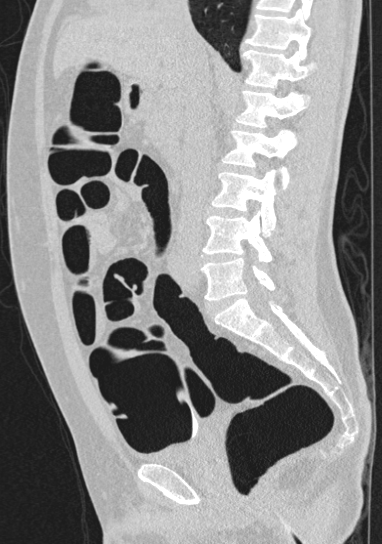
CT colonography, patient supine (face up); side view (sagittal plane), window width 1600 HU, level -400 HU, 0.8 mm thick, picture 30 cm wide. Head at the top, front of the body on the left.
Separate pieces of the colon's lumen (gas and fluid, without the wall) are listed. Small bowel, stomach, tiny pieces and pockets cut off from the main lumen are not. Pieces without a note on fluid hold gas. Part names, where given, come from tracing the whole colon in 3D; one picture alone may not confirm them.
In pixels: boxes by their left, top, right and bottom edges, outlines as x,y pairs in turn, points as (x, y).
The plane lies 1 cm right of the midline. 9 separate pieces of colon lumen.
1. Colon: (l=48, t=149, r=110, b=183); 2.5 cm wide.
2. Colon: (l=53, t=128, r=70, b=143); 1.1 cm wide.
3. Colon: (l=70, t=72, r=120, b=131); 3.3 cm wide.
4. Colon: (l=90, t=348, r=191, b=452); 5.0 cm wide; gas-filled; some tagged residue lies along the wall.
5. Colon: (l=92, t=135, r=118, b=143); 0.7 cm wide.
6. Colon: outline (121,328,131,328,138,330,145,337,141,342,142,343,146,343,152,340,158,341,163,344,164,349,139,349,135,347,125,348,110,344,109,339,111,334,117,329); 1.6 cm wide.
7. Colon: outline (160,275,167,275,179,287,179,298,194,303,214,340,226,339,238,352,248,353,288,376,289,382,262,398,247,395,234,403,221,398,194,362,189,347,154,306); 3.7 cm wide.
8. Colon: outline (186,369,194,372,210,390,213,396,213,408,210,413,205,416,201,416,193,405,186,380); 1.7 cm wide.
9. Colon: outline (298,385,315,391,327,405,333,417,330,429,321,439,277,459,257,477,246,494,240,492,234,483,226,446,231,421,237,414,263,406); 4.6 cm wide.